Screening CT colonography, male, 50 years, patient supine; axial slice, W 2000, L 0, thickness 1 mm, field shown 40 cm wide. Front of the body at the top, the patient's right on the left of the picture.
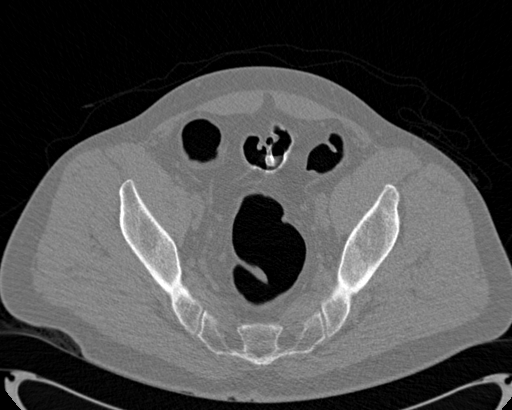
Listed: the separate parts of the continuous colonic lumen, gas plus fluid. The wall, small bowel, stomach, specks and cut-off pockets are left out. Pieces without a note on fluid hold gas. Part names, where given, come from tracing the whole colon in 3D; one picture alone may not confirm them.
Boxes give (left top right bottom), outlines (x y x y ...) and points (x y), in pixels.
Height: about 10 cm below the iliac crests. The open lumen of the colon shows in 3 places.
1. Cecum, on the patient's right: (182 120 220 161); 2.8 cm wide.
2. Sigmoid colon near the rectum, near the midline: (233 195 305 302); 4.2 cm wide.
3. Sigmoid colon, on the patient's left: outline (332 134 338 136 341 141 341 156 339 160 331 168 322 172 313 168 307 169 309 155 319 145 326 145 328 149 333 153 338 151 329 140); 1.9 cm wide.
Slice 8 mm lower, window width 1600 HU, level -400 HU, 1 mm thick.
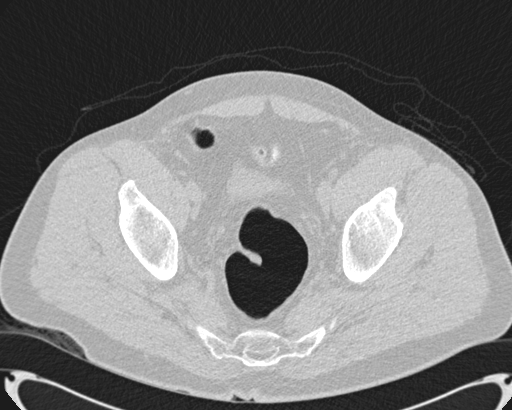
The open lumen of the colon shows in 2 places.
1. Cecum, on the patient's right: (197 131 212 147); 1.2 cm wide.
2. Rectosigmoid region, near the midline: (226 209 307 317); 3.7 cm wide.
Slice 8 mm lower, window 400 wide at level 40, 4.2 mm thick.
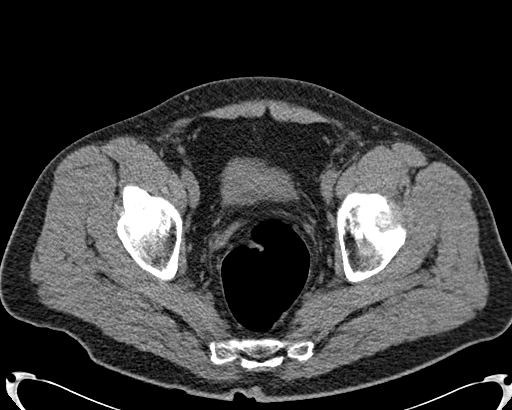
Colon lumen: one piece.
1. Rectum near the sigmoid colon, near the midline: (222 224 308 328); 5.1 cm wide.